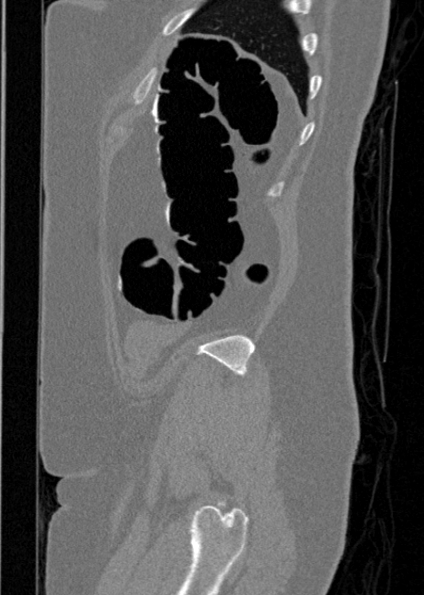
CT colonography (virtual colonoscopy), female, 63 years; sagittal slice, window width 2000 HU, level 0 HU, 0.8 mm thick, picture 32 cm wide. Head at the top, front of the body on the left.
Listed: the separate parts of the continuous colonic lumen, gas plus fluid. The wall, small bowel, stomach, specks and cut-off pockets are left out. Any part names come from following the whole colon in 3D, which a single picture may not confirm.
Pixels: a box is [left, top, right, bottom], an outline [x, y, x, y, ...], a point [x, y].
Patient prone (face down): fluid settles along the anterior wall.
The plane lies 12 cm left of the midline. The open lumen of the colon shows in 4 places.
1. Transverse colon: [118, 239, 172, 318]; 3.2 cm wide; under 5% fluid, contrast-tagged, about 340 HU, up to 4 mm deep, fluid at [118, 276, 123, 292].
2. Stretch from the descending colon to the transverse colon: outline [189, 37, 227, 42, 236, 61, 255, 62, 277, 113, 268, 140, 247, 143, 221, 111, 219, 82, 206, 81, 197, 61, 194, 76, 187, 69, 182, 73, 213, 98, 212, 109, 198, 116, 215, 117, 227, 131, 228, 140, 219, 144, 230, 147, 233, 160, 223, 172, 233, 173, 237, 193, 227, 198, 236, 209, 226, 221, 238, 224, 243, 240, 231, 261, 217, 261, 226, 272, 216, 277, 223, 282, 219, 294, 211, 291, 209, 305, 194, 317, 189, 308, 181, 319, 180, 267, 201, 271, 179, 254, 176, 243, 197, 242, 167, 224, 166, 206, 175, 199, 156, 149, 164, 135, 155, 132, 167, 122, 155, 121, 152, 110, 155, 96, 170, 92, 158, 89, 170, 70, 170, 55]; 4.8 cm wide; under 5% fluid, tagged bright, near 800 HU, up to 8 mm deep, fluid at [152, 94, 161, 121], [156, 142, 160, 150] and [165, 203, 171, 223].
3. Descending colon: [247, 264, 267, 282]; 1.2 cm wide; no fluid.
4. Descending colon: [255, 150, 268, 162]; 0.6 cm wide; filled with gas.